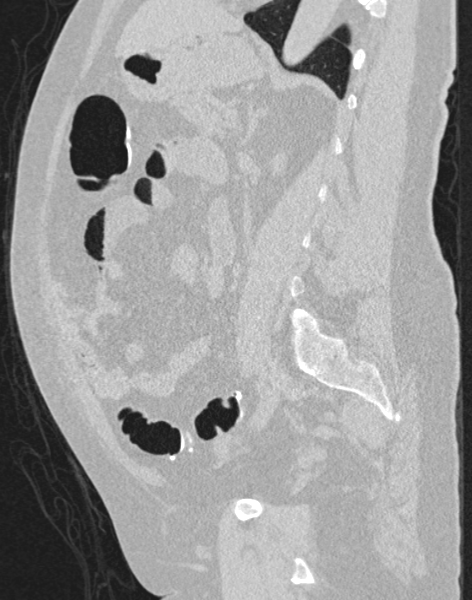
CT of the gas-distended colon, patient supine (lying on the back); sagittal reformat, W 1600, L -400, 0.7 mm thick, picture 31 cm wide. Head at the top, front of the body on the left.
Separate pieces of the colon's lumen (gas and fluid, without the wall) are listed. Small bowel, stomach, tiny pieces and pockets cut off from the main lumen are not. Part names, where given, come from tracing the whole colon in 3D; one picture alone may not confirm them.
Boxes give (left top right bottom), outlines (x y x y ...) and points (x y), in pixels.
The plane lies 4 cm left of the midline. 3 separate pieces of colon lumen.
1. Transverse colon: (70 96 127 189); 3.4 cm wide; gas, with bright residue at its wall.
2. Sigmoid colon: outline (125 409 140 413 141 417 145 418 147 425 165 422 171 428 176 428 179 433 178 451 171 454 169 452 153 453 132 442 130 434 123 431 124 418 119 419 120 412); 2.0 cm wide; gas, with bright residue at its wall.
3. Sigmoid colon: outline (231 398 235 400 237 406 237 415 233 424 226 431 215 424 213 426 213 430 215 431 214 436 206 439 199 436 195 422 196 418 208 408 209 402 219 399 222 407 230 409 232 406 229 400); 1.3 cm wide; gas-filled; some tagged residue lies along the wall.